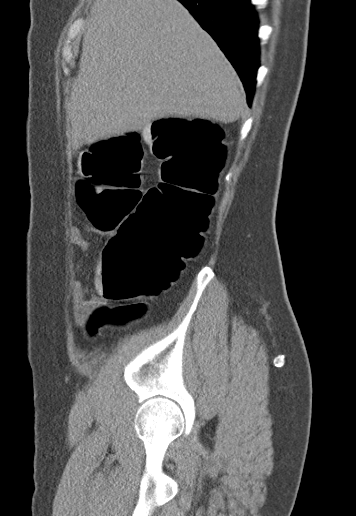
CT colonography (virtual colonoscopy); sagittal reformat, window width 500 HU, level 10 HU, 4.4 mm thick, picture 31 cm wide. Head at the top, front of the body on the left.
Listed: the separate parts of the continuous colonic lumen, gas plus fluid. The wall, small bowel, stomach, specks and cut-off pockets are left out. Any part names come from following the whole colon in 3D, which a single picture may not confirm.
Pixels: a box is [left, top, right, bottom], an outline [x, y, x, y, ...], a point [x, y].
Patient prone (lying on the front): fluid settles along the front wall.
The plane lies 11 cm right of the midline. The open lumen of the colon shows in 6 places.
| Part | Place | Width | Content |
| --- | --- | --- | --- |
| transverse colon | [76, 137, 141, 186] | 3.7 cm | almost all gas |
| transverse colon | outline [81, 182, 89, 187, 96, 196, 108, 190, 138, 191, 140, 196, 113, 227, 103, 229, 91, 221, 78, 202, 77, 186] | 3.0 cm | gas only |
| sigmoid colon | [91, 311, 109, 328] | 0.7 cm | filled with gas |
| stretch from the ascending colon to the cecum | outline [160, 184, 211, 197, 206, 225, 197, 231, 200, 245, 193, 255, 179, 256, 183, 266, 156, 293, 105, 299, 99, 295, 96, 283, 98, 251, 118, 235, 150, 189, 166, 195] | 6.0 cm | fluid fills about 5%, untagged (40 HU), fluid at [95, 248, 108, 298] |
| sigmoid colon | [114, 306, 139, 317] | 0.8 cm | no fluid |
| hepatic flexure running into the ascending colon | [152, 120, 223, 193] | 4.2 cm | filled with gas |